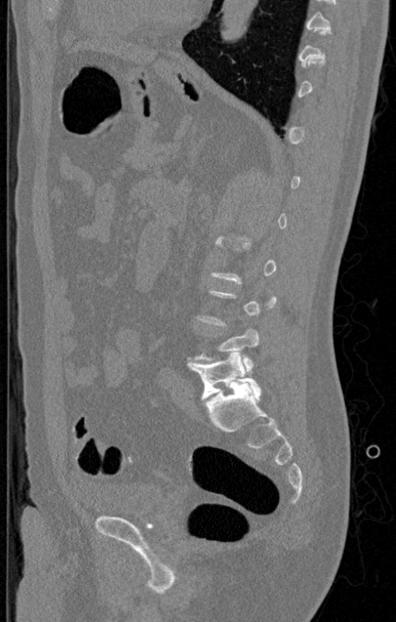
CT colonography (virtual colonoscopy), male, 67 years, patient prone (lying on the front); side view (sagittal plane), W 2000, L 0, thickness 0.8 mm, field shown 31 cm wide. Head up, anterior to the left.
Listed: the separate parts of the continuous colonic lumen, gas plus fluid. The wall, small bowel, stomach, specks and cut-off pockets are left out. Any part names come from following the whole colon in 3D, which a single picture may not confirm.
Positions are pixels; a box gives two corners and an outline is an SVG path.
The plane lies 3 cm left of the midline. 5 separate pieces of colon lumen.
1. Transverse colon: x1=63 y1=68 x2=120 y2=133; 3.9 cm wide; no fluid.
2. Sigmoid colon: x1=76 y1=418 x2=85 y2=437; 0.6 cm wide; filled with gas.
3. Sigmoid colon: outline M91 439L101 464L104 460L106 451L109 448L112 447L119 451V464L116 471L113 473L105 472L101 464L96 472L92 473L88 472L80 465L78 460L81 456L80 454Z; 1.6 cm wide; no fluid.
4. Rectum: x1=188 y1=504 x2=247 y2=541; 2.8 cm wide; filled with gas.
5. Rectum near the sigmoid colon: outline M203 447L227 452L266 476L278 493L274 509L258 513L223 493L201 487L194 479L193 455L198 448Z; 3.3 cm wide; gas only.